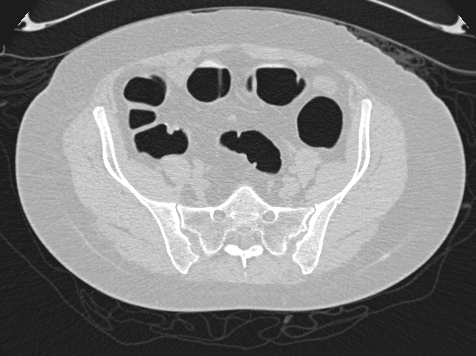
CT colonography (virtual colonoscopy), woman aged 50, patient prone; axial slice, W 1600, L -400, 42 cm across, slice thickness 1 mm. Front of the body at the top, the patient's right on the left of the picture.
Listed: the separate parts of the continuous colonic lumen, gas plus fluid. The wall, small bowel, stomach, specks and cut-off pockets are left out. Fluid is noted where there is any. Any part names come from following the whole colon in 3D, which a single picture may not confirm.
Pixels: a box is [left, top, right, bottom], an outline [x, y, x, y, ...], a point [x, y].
Level: about 6 cm below the iliac crests. 7 separate pieces of colon lumen.
1. Sigmoid colon, on the patient's right: [124, 77, 164, 105]; 2.1 cm wide.
2. Sigmoid colon, on the patient's right: [130, 110, 154, 127]; 1.4 cm wide.
3. Sigmoid colon, on the patient's right: [135, 124, 187, 157]; 2.4 cm wide.
4. Sigmoid colon, on the patient's right: [187, 62, 229, 101]; 2.6 cm wide; 5% of it is fluid, contrast-tagged, about 260 HU, up to 5 mm deep, fluid at [202, 62, 218, 67].
5. Sigmoid colon, near the midline: outline [231, 131, 236, 133, 237, 138, 247, 131, 255, 131, 264, 136, 278, 150, 279, 168, 275, 172, 261, 170, 256, 167, 256, 161, 251, 162, 248, 159, 245, 152, 238, 152, 224, 145, 221, 142, 221, 136]; 2.3 cm wide.
6. Sigmoid colon, on the patient's left: [256, 64, 304, 104]; 3.2 cm wide.
7. Junction of the sigmoid and descending colon, on the patient's left: [298, 97, 341, 147]; 3.8 cm wide.
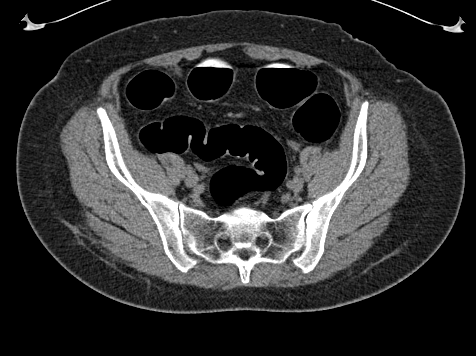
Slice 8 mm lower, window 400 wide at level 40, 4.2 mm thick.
Colon lumen: 5 pieces.
1. Sigmoid colon, on the patient's right: [128, 71, 172, 108]; 2.9 cm wide.
2. Sigmoid colon, across the midline: outline [176, 117, 200, 123, 202, 147, 208, 145, 210, 132, 221, 127, 234, 125, 242, 130, 249, 126, 262, 130, 281, 147, 285, 162, 283, 177, 274, 186, 250, 186, 229, 201, 218, 199, 212, 189, 215, 175, 234, 167, 262, 179, 266, 172, 255, 164, 259, 157, 251, 160, 249, 151, 233, 154, 228, 147, 216, 156, 205, 157, 193, 147, 191, 132, 186, 135, 186, 146, 179, 152, 148, 147, 141, 138, 142, 130, 158, 124, 157, 129, 163, 131, 165, 122]; 2.6 cm wide.
3. Sigmoid colon, on the patient's right: [189, 61, 231, 98]; 3.1 cm wide; fluid fills about 15%, tagged bright, near 260 HU, up to 7 mm deep, fluid at [200, 61, 227, 68].
4. Sigmoid colon, on the patient's left: [257, 64, 315, 106]; 3.5 cm wide; 5% of it is fluid, contrast-tagged, about 300 HU, up to 4 mm deep, fluid at [268, 64, 288, 68].
5. Junction of the sigmoid and descending colon, on the patient's left: [294, 95, 338, 139]; 3.3 cm wide.
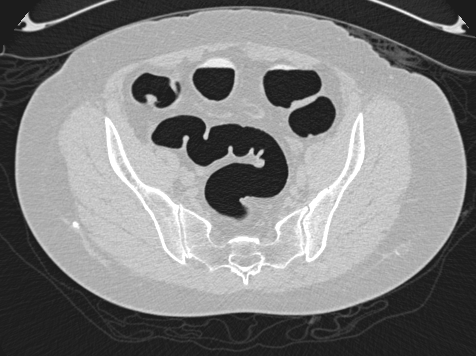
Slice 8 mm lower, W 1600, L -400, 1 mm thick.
The open lumen of the colon shows in 5 places.
1. Sigmoid colon, on the patient's right: outline [145, 73, 168, 79, 168, 85, 175, 95, 174, 99, 169, 104, 160, 107, 157, 106, 156, 104, 160, 101, 152, 93, 146, 93, 143, 96, 145, 99, 144, 102, 135, 98, 132, 92, 132, 86, 134, 82]; 1.7 cm wide.
2. Sigmoid colon, across the midline: outline [178, 116, 200, 119, 205, 126, 204, 140, 212, 127, 228, 124, 269, 135, 281, 150, 287, 167, 281, 189, 271, 196, 241, 196, 238, 201, 245, 212, 240, 217, 219, 212, 205, 196, 211, 175, 233, 163, 262, 168, 264, 149, 255, 154, 251, 146, 245, 154, 236, 155, 230, 144, 221, 157, 206, 165, 196, 163, 187, 151, 187, 134, 182, 136, 179, 147, 158, 144, 152, 139, 161, 122]; 3.2 cm wide.
3. Sigmoid colon, near the midline: [193, 59, 233, 99]; 3.3 cm wide; 15% of it is fluid, tagged (270 HU), up to 9 mm deep, fluid at [201, 59, 231, 68].
4. Sigmoid colon, on the patient's left: [264, 65, 320, 107]; 3.1 cm wide; 5% of it is fluid, contrast-tagged, about 240 HU, up to 5 mm deep, fluid at [274, 65, 296, 70].
5. Sigmoid colon, on the patient's left: [289, 97, 334, 136]; 2.7 cm wide.